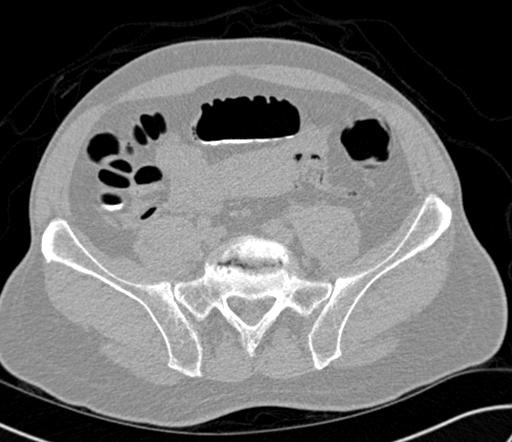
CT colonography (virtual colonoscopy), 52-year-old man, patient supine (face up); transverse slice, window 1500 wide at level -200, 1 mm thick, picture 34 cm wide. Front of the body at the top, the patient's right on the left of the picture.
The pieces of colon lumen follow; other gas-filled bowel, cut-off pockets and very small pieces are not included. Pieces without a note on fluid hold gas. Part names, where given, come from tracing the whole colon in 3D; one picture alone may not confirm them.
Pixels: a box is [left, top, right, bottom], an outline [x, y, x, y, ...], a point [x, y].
Height: about 4 cm below the top of the iliac crests. Colon lumen: 8 pieces.
Cecum, on the patient's right, at [88, 134, 117, 160]: 1.4 cm wide. Sigmoid colon, on the patient's right, at [99, 170, 128, 187]: 0.9 cm wide. Sigmoid colon, on the patient's right, at [103, 195, 121, 210]: 0.9 cm wide, about 45% fluid, contrast-tagged, about 810 HU, up to 5 mm deep, fluid at [104, 203, 121, 210]. Sigmoid colon, on the patient's right, at [110, 160, 130, 171]: 0.6 cm wide. Sigmoid colon, on the patient's right, at [135, 126, 145, 143]: 0.6 cm wide. Sigmoid colon, on the patient's right, at [141, 114, 164, 138]: 1.2 cm wide. Sigmoid colon, near the midline, at [196, 96, 299, 144]: 3.0 cm wide, fluid fills about 5%, tagged (780 HU), up to 4 mm deep, fluid at [241, 138, 254, 142] and [205, 139, 233, 144]. Sigmoid-descending junction, on the patient's left, at [341, 120, 388, 160]: 2.4 cm wide.